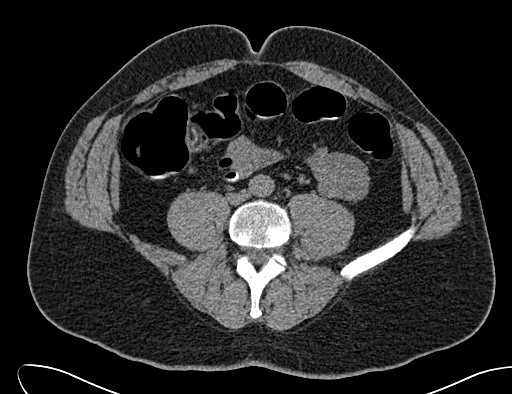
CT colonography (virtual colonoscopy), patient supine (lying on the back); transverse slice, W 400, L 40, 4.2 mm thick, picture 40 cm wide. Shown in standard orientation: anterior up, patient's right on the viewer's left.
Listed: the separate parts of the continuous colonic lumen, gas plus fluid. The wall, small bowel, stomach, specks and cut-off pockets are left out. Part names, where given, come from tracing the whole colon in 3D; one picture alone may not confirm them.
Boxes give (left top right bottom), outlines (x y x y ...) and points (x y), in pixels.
The slice lies at the top of the iliac crests. Colon lumen: 4 pieces.
1. Cecum near the ascending colon, on the patient's right: outline (171 97 181 101 185 108 184 131 180 137 187 157 179 168 169 165 162 166 153 173 146 172 141 164 143 143 140 139 129 138 126 128 141 114 170 125 158 108 164 99); 3.1 cm wide; filled with gas.
2. Sigmoid colon, near the midline: (248 84 285 114); 2.3 cm wide; filled with gas.
3. Sigmoid colon, on the patient's left: (294 88 344 120); 2.1 cm wide; gas-filled, no fluid.
4. Descending colon near the sigmoid colon, on the patient's left: (350 115 390 155); 2.6 cm wide; gas-filled, no fluid.